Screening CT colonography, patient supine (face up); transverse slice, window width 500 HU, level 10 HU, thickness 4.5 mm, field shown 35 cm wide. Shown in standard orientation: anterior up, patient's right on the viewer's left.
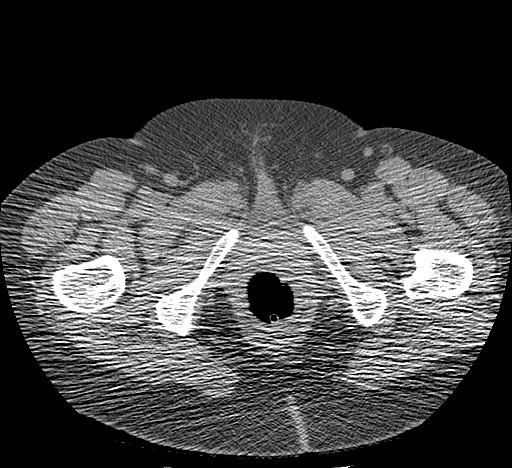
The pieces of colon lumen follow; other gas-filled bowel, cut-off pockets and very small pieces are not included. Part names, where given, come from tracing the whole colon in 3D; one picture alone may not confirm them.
Boxes give (left top right bottom), outlines (x y x y ...) and points (x y), in pixels.
The slice lies about 19 cm below the iliac crests. Colon lumen: one piece.
1. Rectum: outline (267 276 276 277 273 278 279 284 271 287 287 287 292 298 292 309 287 309 287 314 279 315 276 310 268 310 270 313 263 315 268 318 265 321 256 314 258 312 252 310 252 306 257 305 249 298 271 293 250 293 249 289 251 282 268 282 252 279); 1.5 cm wide; gas, with bright residue at its wall.